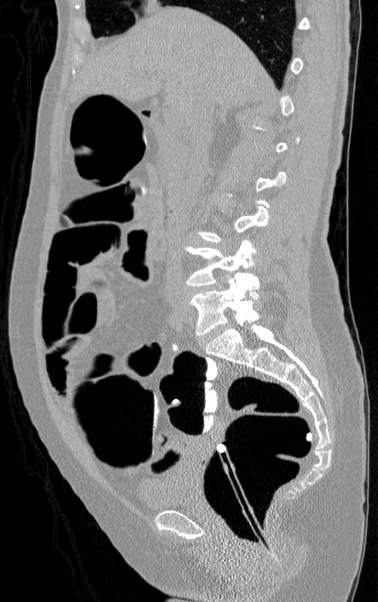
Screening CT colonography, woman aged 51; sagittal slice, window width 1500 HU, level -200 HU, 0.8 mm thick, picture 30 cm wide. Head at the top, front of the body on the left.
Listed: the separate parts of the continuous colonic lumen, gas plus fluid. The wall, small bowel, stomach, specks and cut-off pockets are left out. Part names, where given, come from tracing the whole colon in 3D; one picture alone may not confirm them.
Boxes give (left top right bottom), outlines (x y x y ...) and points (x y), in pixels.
The fluid lies against the back wall of the bowel, so the patient is supine (face up).
The plane lies 2 cm right of the midline. 8 separate pieces of colon lumen.
1. Loop of colon: (70 95 144 185); 4.2 cm wide; gas only.
2. Loop of colon: (75 376 157 466); 5.6 cm wide; under 5% fluid, contrast-tagged, about 550 HU, up to 4 mm deep, fluid at (153 397 157 418).
3. Loop of colon: outline (102 354 111 356 111 360 108 367 109 370 101 375 90 377 91 373 96 368 95 363 97 357); 1.1 cm wide; no fluid.
4. Loop of colon: (160 351 216 434); 2.8 cm wide; about 20% fluid, tagged (950 HU), up to 12 mm deep, fluid at (204 358 216 379) and (201 382 216 432).
5. Rectum: outline (216 452 241 508 241 513 257 541 255 538 254 541 239 536 206 498 204 476 211 458); 2.1 cm wide; gas-filled; some tagged residue lies along the wall.
6. Loop of colon: (221 453 260 534); 0.3 cm wide; gas-filled; some tagged residue lies along the wall.
7. Loop of colon: outline (244 416 297 417 306 423 309 430 305 433 310 436 305 440 310 443 305 455 274 455 296 463 298 470 270 493 262 527 223 443 230 425); 4.0 cm wide; gas, with bright residue at its wall.
8. Loop of colon: (228 377 298 412); 2.2 cm wide; no fluid.